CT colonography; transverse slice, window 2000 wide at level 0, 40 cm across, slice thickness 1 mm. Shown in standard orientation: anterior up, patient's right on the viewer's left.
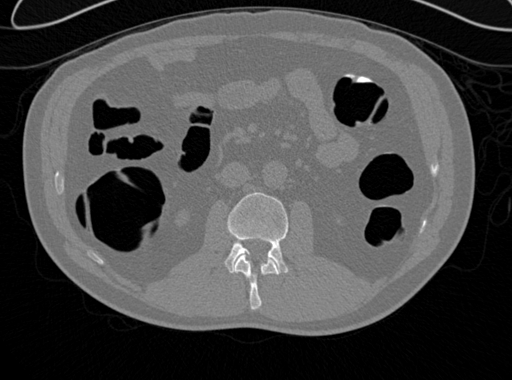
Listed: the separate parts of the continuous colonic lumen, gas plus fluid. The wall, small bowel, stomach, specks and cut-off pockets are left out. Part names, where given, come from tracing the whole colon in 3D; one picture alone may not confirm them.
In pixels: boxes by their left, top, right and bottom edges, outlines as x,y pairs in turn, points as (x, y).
Position: prone (face down), as the fluid layers on the anterior side.
Level: about 9 cm above the iliac crests. The open lumen of the colon shows in 6 places.
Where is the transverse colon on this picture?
On the patient's left, (l=334, t=74, r=383, b=125), 3.2 cm wide, about 10% fluid, contrast-tagged, about 840 HU, up to 8 mm deep, fluid at (l=345, t=74, r=371, b=83); on the patient's left, (l=359, t=154, r=412, b=199), 3.1 cm wide, filled with gas; on the patient's left, (l=373, t=100, r=387, b=122), 0.6 cm wide, gas-filled, no fluid.
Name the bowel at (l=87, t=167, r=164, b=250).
Ascending colon near the cecum, 4.3 cm wide, filled with gas.
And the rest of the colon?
Ascending colon, on the patient's right, (l=76, t=195, r=85, b=226), 0.6 cm wide, gas only.
Descending colon, on the patient's left, (l=365, t=208, r=400, b=245), 2.3 cm wide, no fluid.